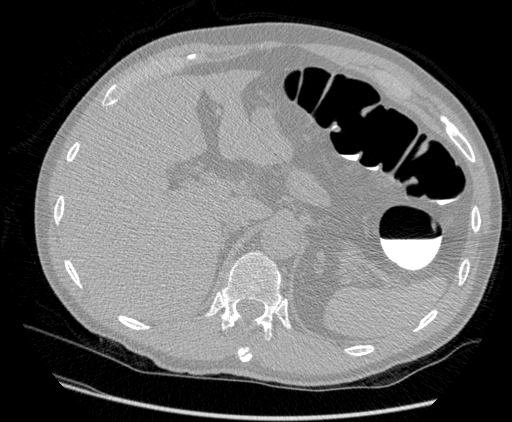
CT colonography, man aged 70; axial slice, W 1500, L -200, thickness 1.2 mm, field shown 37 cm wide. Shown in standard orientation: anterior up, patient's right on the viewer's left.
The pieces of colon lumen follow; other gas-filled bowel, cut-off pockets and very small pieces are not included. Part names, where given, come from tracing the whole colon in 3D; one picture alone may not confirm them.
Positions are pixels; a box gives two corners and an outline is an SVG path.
Position: supine, as the fluid layers on the back side.
Level: about 15 cm above the top of the iliac crests. The open lumen of the colon shows in 5 places.
Transverse colon, on the patient's left, at x1=285 y1=71 x2=299 y2=99: 1.0 cm wide, gas-filled, no fluid. Transverse colon, on the patient's left, at outline M306 68L321 69L329 74L320 96L311 112H308L298 103V97L304 79V70Z: 1.6 cm wide, gas only. Transverse colon, on the patient's left, at outline M337 75L366 83L377 93L376 102L360 109L361 117L380 105L387 111L393 109L415 125L414 137L391 169L383 170L380 161L364 165L360 162L361 149L340 153L330 135L341 131L338 122L332 120L326 127L317 122L314 113Z: 3.7 cm wide, gas-filled; some tagged residue lies along the wall. Descending colon near the left colic (splenic) flexure, on the patient's left, at x1=380 y1=206 x2=440 y2=269: 3.7 cm wide, 50% of it is fluid, tagged (1200 HU), up to 24 mm deep, fluid at x1=381 y1=236 x2=440 y2=269. Transverse colon near the left colic (splenic) flexure, on the patient's left, at outline M421 135L425 138L416 148L412 160L424 154L429 149L430 142L434 141L444 148L463 174V187L452 201L438 203L425 193L419 196L408 194L407 187L416 185L419 182L417 177L411 175L402 181L395 177Z: 2.9 cm wide, fluid fills about 5%, tagged (810 HU), up to 6 mm deep, fluid at x1=433 y1=196 x2=454 y2=203.
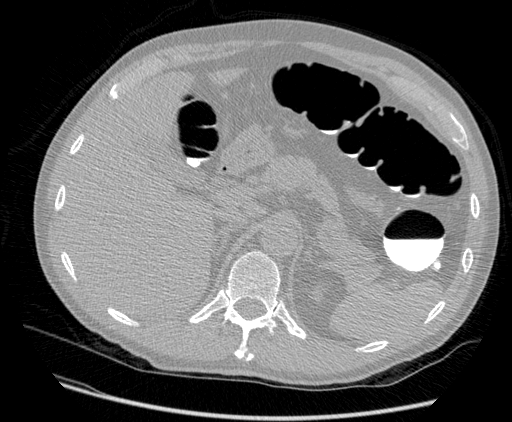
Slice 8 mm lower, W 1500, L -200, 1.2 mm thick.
The open lumen of the colon shows in 5 places.
Hepatic flexure, on the patient's right, at x1=178 y1=101 x2=217 y2=150: 1.7 cm wide, no fluid. Hepatic flexure, on the patient's right, at x1=183 y1=146 x2=208 y2=156: 0.6 cm wide, gas-filled; some tagged residue lies along the wall. Transverse colon, on the patient's left, at x1=273 y1=63 x2=379 y2=129: 3.8 cm wide, gas, with bright residue at its wall. Transverse colon near the left colic (splenic) flexure, on the patient's left, at outline M384 107L394 108V113H405L407 121L417 122L455 158L459 170L448 179L451 184L460 177L454 192H426L427 187L420 184L418 196L409 197L403 192L402 183L399 190H393L381 178L377 169L384 162L382 158L373 165H363L358 159L364 146L352 153L339 146L338 137L343 131L360 127L377 108L382 117Z: 4.1 cm wide, under 5% fluid, contrast-tagged, about 820 HU, up to 4 mm deep, fluid at x1=390 y1=185 x2=401 y2=190 and x1=408 y1=192 x2=418 y2=197. Descending colon, on the patient's left, at x1=385 y1=210 x2=443 y2=270: 4.0 cm wide, fluid fills about 55%, tagged (1180 HU), up to 25 mm deep, fluid at x1=385 y1=236 x2=442 y2=270.
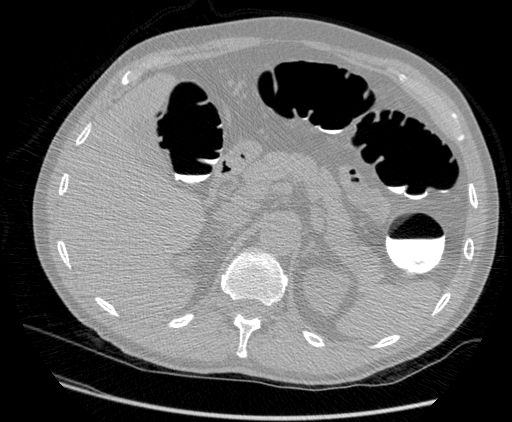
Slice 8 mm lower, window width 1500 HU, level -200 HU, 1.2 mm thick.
4 separate pieces of colon lumen.
Hepatic flexure, on the patient's right, at x1=158 y1=83 x2=222 y2=182: 3.9 cm wide, fluid fills about 5%, tagged bright, near 1070 HU, up to 8 mm deep, fluid at x1=175 y1=172 x2=209 y2=182. Transverse colon, on the patient's left, at x1=258 y1=61 x2=374 y2=128: 3.4 cm wide, gas, with bright residue at its wall. Transverse colon near the left colic (splenic) flexure, on the patient's left, at outline M383 111H389V120L394 111L403 114L401 127L408 118L416 120L442 146H447L451 153L448 162L455 160L457 166L451 186L427 185V193L421 198H410L387 187L376 170L385 157L380 154L368 162L361 153L367 144L353 143L363 118L373 113L371 122H379Z: 4.3 cm wide, fluid fills about 5%, contrast-tagged, about 910 HU, fluid at x1=387 y1=184 x2=427 y2=198. Descending colon, on the patient's left, at x1=388 y1=214 x2=443 y2=272: 3.7 cm wide, about 70% fluid, contrast-tagged, about 1180 HU, up to 27 mm deep, fluid at x1=388 y1=235 x2=443 y2=272.